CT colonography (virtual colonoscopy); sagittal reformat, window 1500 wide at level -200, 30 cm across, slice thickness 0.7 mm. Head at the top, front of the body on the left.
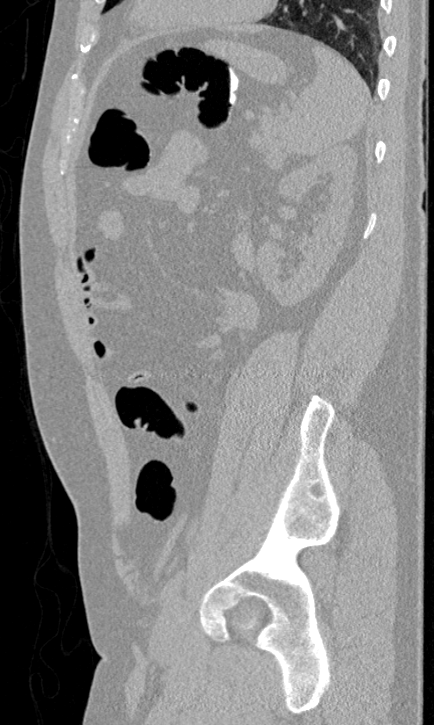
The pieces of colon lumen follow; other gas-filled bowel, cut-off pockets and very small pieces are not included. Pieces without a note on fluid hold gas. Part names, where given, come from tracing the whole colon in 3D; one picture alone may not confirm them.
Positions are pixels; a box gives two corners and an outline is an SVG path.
The fluid lies against the posterior wall of the bowel, so the patient is supine.
The plane lies 7 cm left of the midline. 4 separate pieces of colon lumen.
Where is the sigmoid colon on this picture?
x1=136 y1=461 x2=174 y2=520, 2.5 cm wide.
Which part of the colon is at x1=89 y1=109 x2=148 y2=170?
Transverse colon, 3.1 cm wide.
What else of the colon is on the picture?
Sigmoid-descending junction, outline M122 387L127 389L145 387L157 394L182 427V432H176L167 437L161 436L154 429L151 431L147 429L148 421L142 425L141 417L132 421L134 427L125 425L116 406V396Z, 2.1 cm wide.
Descending colon running into the splenic flexure, outline M183 48L196 49L207 57L222 61L231 67L237 79L234 100L227 107L225 120L212 127L199 118V104L205 99L200 93L209 85L207 80L196 89H188L185 75L181 74L180 81H174L179 89L170 93L160 88L158 93H154L142 85L150 83L143 74L149 60L156 61L158 55L167 50L178 57Z, 2.0 cm wide, fluid fills about 5%, tagged (780 HU), up to 8 mm deep, fluid at x1=226 y1=67 x2=237 y2=103.